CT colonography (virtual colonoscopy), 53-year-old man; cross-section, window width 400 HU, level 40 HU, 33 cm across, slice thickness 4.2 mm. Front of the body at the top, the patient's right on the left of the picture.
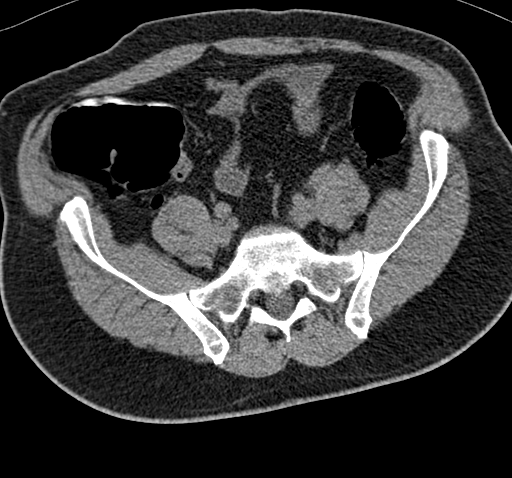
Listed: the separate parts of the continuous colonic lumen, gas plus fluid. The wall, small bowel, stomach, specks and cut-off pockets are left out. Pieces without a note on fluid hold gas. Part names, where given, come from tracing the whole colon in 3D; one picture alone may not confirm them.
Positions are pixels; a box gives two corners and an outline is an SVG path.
Position: prone (face down), as the fluid layers on the front side.
The slice lies about 4 cm below the iliac crests. Colon lumen: 2 pieces.
1. Cecum, on the patient's right: x1=53 y1=99 x2=182 y2=189; 3.9 cm wide; fluid fills about 5%, near 170 HU, up to 7 mm deep, fluid at x1=76 y1=99 x2=142 y2=109 and x1=145 y1=103 x2=167 y2=108.
2. Sigmoid-descending junction, on the patient's left: x1=353 y1=86 x2=403 y2=151; 2.4 cm wide.